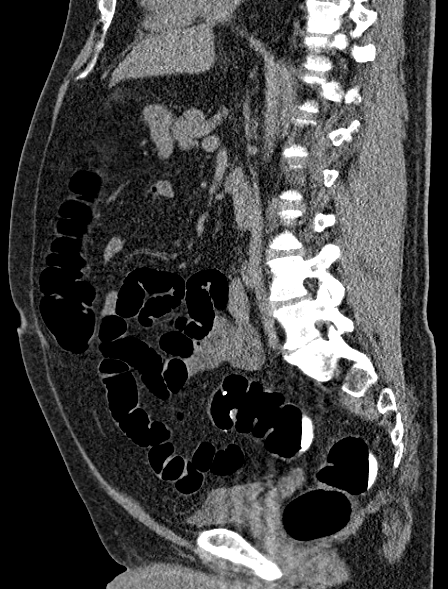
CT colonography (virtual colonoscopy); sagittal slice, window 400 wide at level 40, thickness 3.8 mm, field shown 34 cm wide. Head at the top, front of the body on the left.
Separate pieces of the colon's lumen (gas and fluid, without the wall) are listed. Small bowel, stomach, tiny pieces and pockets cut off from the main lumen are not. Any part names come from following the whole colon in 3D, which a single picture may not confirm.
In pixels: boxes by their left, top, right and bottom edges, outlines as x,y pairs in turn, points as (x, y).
Patient supine (face up): fluid settles along the posterior wall.
The plane lies 2 cm right of the midline. 6 separate pieces of colon lumen.
1. Transverse colon: outline (62,239,71,240,76,245,73,253,79,259,79,274,72,281,88,285,93,292,89,303,81,299,78,301,79,312,87,318,92,316,91,333,70,349,62,346,41,309,45,298,59,303,69,297,60,290,47,292,41,285,45,270,65,269,60,264,48,261,51,255,64,253,55,249,56,242); 2.5 cm wide; gas-filled, no fluid.
2. Transverse colon: (l=61, t=203, r=85, b=232); 1.1 cm wide; filled with gas.
3. Transverse colon near the right colic (hepatic) flexure: (l=72, t=173, r=95, b=192); 1.4 cm wide; gas-filled, no fluid.
4. Sigmoid colon: outline (234,375,245,380,245,394,252,384,257,384,260,393,280,396,277,409,291,406,299,415,306,416,311,425,307,448,296,449,288,455,269,449,267,442,276,426,267,426,257,436,254,431,261,421,257,415,251,418,247,431,238,430,239,406,232,406,227,411,230,420,227,427,218,425,213,416,213,404,218,393,221,397,227,395,229,392,224,382); 2.7 cm wide; 10% of it is fluid, contrast-tagged, about 850 HU, up to 11 mm deep, fluid at (l=297, t=415, r=311, b=450).
5. Rectum: (l=285, t=491, r=348, b=538); 3.3 cm wide; no fluid.
6. Rectum near the sigmoid colon: (l=319, t=438, r=376, b=492); 3.0 cm wide; 10% of it is fluid, tagged (780 HU), up to 8 mm deep, fluid at (l=366, t=454, r=376, b=488).